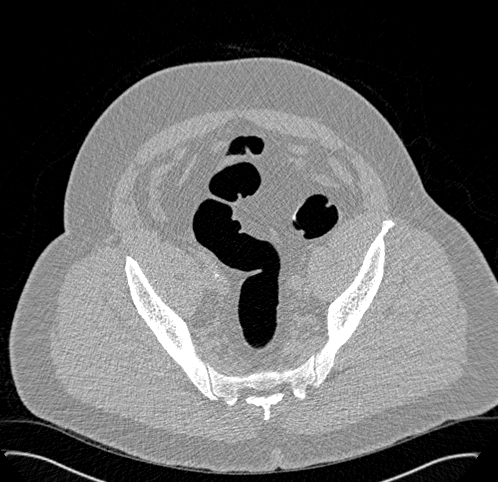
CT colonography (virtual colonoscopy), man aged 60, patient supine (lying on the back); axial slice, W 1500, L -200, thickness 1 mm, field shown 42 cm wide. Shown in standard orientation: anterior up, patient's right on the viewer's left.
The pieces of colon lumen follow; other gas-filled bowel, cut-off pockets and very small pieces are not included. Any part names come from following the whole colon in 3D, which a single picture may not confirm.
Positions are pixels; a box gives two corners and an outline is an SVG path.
Level: about 9 cm below the top of the iliac crests. The open lumen of the colon shows in 3 places.
1. Stretch from the rectum to the sigmoid colon, near the midline: outline M208 199L230 207L231 220L240 226L237 232L269 243L278 256L276 323L263 345L256 347L258 343L253 346L247 341L239 318L242 285L263 269L231 267L197 240L194 216Z; 3.3 cm wide; no fluid.
2. Sigmoid colon, near the midline: x1=209 y1=162 x2=260 y2=201; 2.5 cm wide; gas-filled, no fluid.
3. Sigmoid colon, on the patient's left: x1=293 y1=195 x2=337 y2=238; 2.7 cm wide; gas-filled; some tagged residue lies along the wall.